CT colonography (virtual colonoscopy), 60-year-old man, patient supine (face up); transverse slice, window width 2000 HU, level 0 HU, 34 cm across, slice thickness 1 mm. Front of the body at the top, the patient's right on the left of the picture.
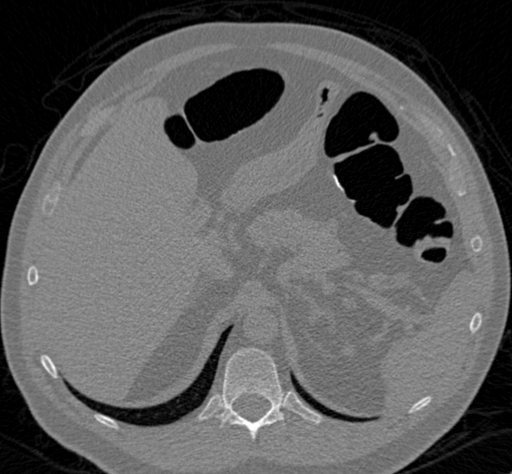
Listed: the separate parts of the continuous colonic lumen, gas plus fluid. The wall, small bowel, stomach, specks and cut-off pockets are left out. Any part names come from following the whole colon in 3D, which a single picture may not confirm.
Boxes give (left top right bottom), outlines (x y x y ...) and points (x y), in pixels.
Height: about 15 cm above the iliac crests. 6 separate pieces of colon lumen.
Colonic loop, on the patient's right, at (165 116 194 147): 1.4 cm wide, no fluid. Colonic loop, near the midline, at outline (254 69 279 75 283 88 277 100 254 122 226 137 201 139 185 112 188 100 223 78): 3.5 cm wide, no fluid. Colonic loop, on the patient's left, at outline (360 92 373 96 381 103 393 117 397 134 392 140 386 141 374 130 367 137 372 142 330 156 325 150 329 124 343 104 352 95): 2.7 cm wide, filled with gas. Colonic loop, on the patient's left, at outline (376 145 385 145 395 151 402 171 393 178 396 180 408 175 411 185 407 200 395 207 396 214 389 226 359 213 355 206 357 200 347 195 335 173 336 163): 3.4 cm wide, gas, with bright residue at its wall. Colonic loop, on the patient's left, at outline (419 197 430 198 444 209 443 216 435 219 432 223 439 225 443 222 449 222 452 231 450 236 433 236 426 233 422 237 416 238 411 245 398 241 396 224 410 203): 2.0 cm wide, gas only. Colonic loop, on the patient's left, at (422 248 445 261): 0.8 cm wide, filled with gas.